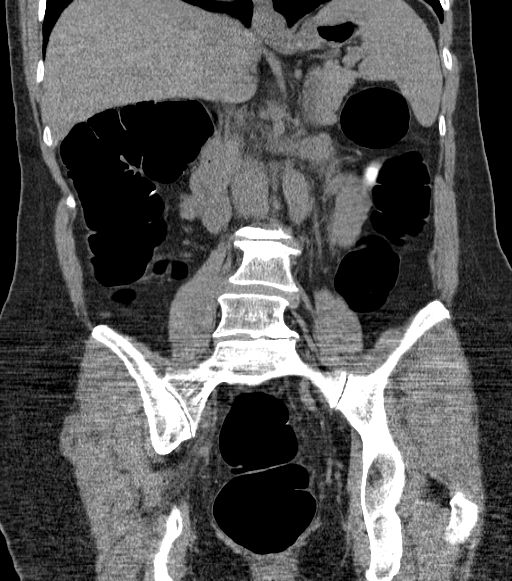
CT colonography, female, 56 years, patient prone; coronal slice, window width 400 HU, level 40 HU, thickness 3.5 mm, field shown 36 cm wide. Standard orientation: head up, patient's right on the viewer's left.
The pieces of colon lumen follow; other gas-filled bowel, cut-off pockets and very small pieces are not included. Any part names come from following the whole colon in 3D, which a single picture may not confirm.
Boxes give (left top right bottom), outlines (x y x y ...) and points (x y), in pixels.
The open lumen of the colon shows in 6 places.
| Part | Side | Place | Width | Content |
| --- | --- | --- | --- | --- |
| stretch from the right colic (hepatic) flexure to the upper cecum or lowest ascending colon | on the patient's right | outline (193 101 212 129 205 125 206 138 191 159 180 158 185 166 174 180 147 174 143 154 136 165 118 153 127 166 123 174 138 174 140 182 153 185 146 197 157 196 162 207 146 224 161 223 163 229 137 278 105 283 93 259 108 256 94 251 90 241 104 232 88 224 62 144 81 124 99 141 88 121 109 110 128 133 124 108 143 102 192 106) | 4.3 cm | no fluid |
| rectum near the sigmoid colon | near the midline | (214 466 314 552) | 5.3 cm | gas only |
| rectosigmoid region | near the midline | (220 395 295 469) | 4.3 cm | no fluid |
| descending colon | on the patient's left | (336 246 396 309) | 2.8 cm | no fluid |
| left colic (splenic) flexure | on the patient's left | (342 90 407 147) | 3.9 cm | gas-filled, no fluid |
| transverse colon | on the patient's left | (375 153 428 234) | 3.0 cm | gas only |